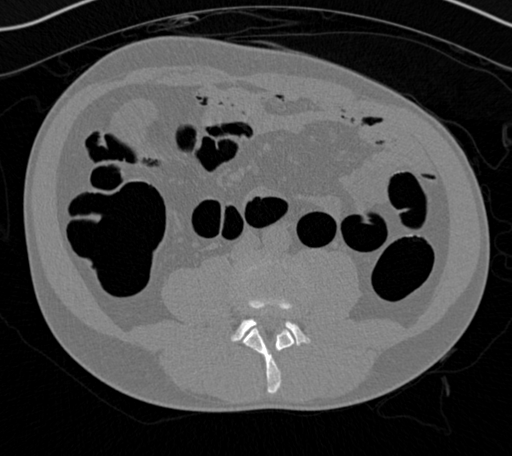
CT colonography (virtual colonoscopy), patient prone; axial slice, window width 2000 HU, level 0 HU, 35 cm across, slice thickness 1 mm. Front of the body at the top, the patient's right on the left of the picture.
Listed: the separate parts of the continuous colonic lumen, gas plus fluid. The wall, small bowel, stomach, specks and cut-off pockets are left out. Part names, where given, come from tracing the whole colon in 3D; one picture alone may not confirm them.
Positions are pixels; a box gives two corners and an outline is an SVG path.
Level: about 2 cm above the top of the iliac crests. The open lumen of the colon shows in 3 places.
1. Cecum near the ascending colon, on the patient's right: x1=67 y1=182 x2=164 y2=296; 4.3 cm wide; filled with gas.
2. Descending colon, on the patient's left: x1=372 y1=236 x2=433 y2=300; 3.4 cm wide; no fluid.
3. Sigmoid colon near the descending colon, on the patient's left: x1=389 y1=173 x2=425 y2=227; 2.1 cm wide; gas only.